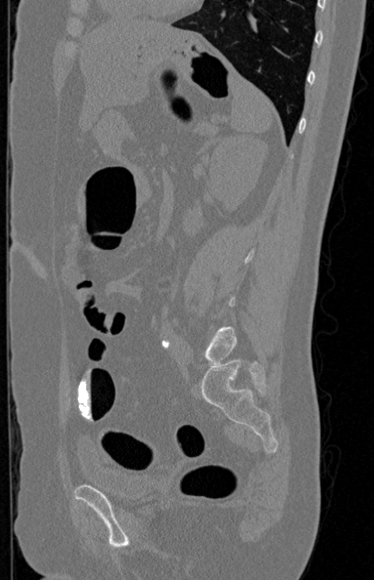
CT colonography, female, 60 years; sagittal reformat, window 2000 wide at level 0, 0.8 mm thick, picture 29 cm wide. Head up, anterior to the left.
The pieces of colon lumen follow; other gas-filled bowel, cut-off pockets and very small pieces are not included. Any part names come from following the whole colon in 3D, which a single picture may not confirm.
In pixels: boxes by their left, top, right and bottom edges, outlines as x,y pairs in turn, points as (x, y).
The fluid lies against the anterior wall of the bowel, so the patient is prone (face down).
The plane lies 4 cm left of the midline. 6 separate pieces of colon lumen.
1. Transverse colon: (l=78, t=167, r=135, b=248); 4.2 cm wide; 5% of it is fluid, not tagged, about 50 HU, up to 7 mm deep, fluid at (l=78, t=187, r=86, b=215).
2. Sigmoid colon: (l=78, t=369, r=114, b=420); 2.8 cm wide; 40% of it is fluid, tagged (1350 HU), up to 12 mm deep, fluid at (l=78, t=369, r=93, b=420).
3. Sigmoid colon: (l=102, t=432, r=151, b=469); 2.2 cm wide; gas-filled, no fluid.
4. Descending colon near the splenic flexure: (l=172, t=98, r=189, b=119); 1.1 cm wide; gas-filled, no fluid.
5. Sigmoid colon: (l=177, t=425, r=203, b=456); 1.7 cm wide; no fluid.
6. Rectum: (l=181, t=466, r=235, b=497); 2.5 cm wide; filled with gas.